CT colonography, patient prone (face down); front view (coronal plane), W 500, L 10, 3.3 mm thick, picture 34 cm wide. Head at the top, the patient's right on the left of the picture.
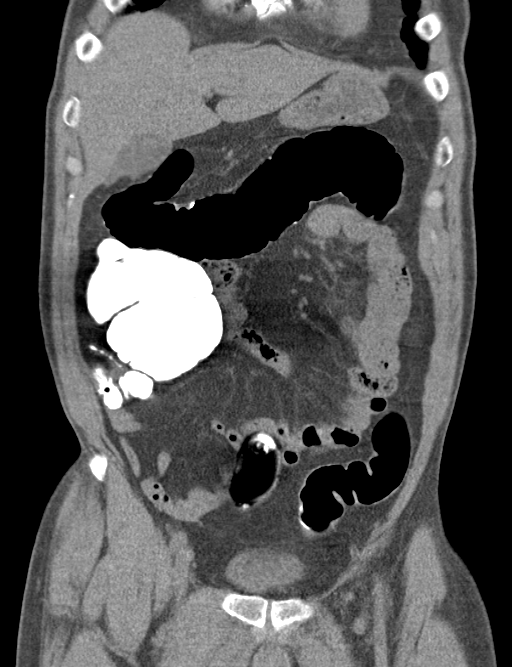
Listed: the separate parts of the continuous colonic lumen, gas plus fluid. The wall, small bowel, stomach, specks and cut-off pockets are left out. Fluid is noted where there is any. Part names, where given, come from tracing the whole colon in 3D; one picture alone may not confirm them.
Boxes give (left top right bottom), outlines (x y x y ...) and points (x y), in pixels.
The open lumen of the colon shows in 4 places.
1. Stretch from the ascending colon to the cecum, on the patient's right: (89 239 219 378); 6.1 cm wide; fluid-filled, almost no gas, tagged bright, near 880 HU.
2. Transverse colon, across the midline: outline (337 128 372 132 392 147 391 157 396 154 399 158 398 192 383 215 364 212 357 199 351 201 338 190 310 198 299 218 288 221 257 250 235 257 199 259 158 246 130 246 107 225 104 208 109 200 132 187 145 185 177 152 188 154 190 172 171 195 150 202 153 207 171 205 175 213 181 209 189 211 207 198 237 198 246 181 288 142 304 141 311 135); 4.3 cm wide.
3. Sigmoid colon, near the midline: (231 434 280 501); 2.6 cm wide; both gas and fluid.
4. Sigmoid colon, on the patient's left: outline (390 417 400 420 407 442 406 464 398 483 371 502 360 501 356 488 351 486 350 503 331 486 329 492 339 505 340 513 324 525 308 524 303 518 302 492 309 477 322 468 339 467 347 471 353 463 362 464 365 473 372 477 371 462 382 456 375 446 374 433 378 425); 2.1 cm wide; gas, with bright residue at its wall.